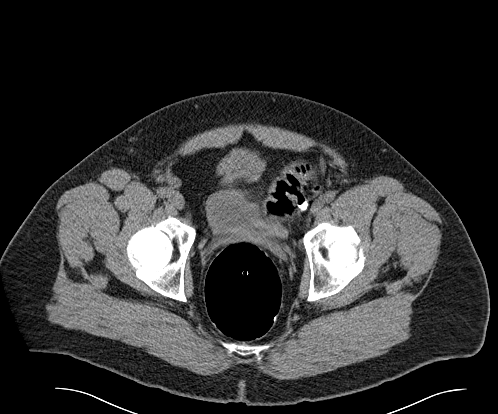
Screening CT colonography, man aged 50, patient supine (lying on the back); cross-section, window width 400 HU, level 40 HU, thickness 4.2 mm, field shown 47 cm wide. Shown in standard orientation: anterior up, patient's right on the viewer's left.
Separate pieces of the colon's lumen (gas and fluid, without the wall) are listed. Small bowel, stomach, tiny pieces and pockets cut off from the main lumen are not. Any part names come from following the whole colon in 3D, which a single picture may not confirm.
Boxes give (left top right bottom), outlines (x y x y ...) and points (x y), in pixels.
Level: about 14 cm below the iliac crests. 2 separate pieces of colon lumen.
1. Rectum, near the midline: (206 245 280 338); 6.9 cm wide; gas only.
2. Colonic loop, on the patient's left: outline (282 182 290 189 294 188 295 190 289 191 284 187 283 190 280 191 289 203 287 208 281 208 279 210 273 211 270 210 269 205 276 204 279 201 279 198 276 197 276 194 279 191 279 185 281 185); 1.0 cm wide; gas-filled, no fluid.
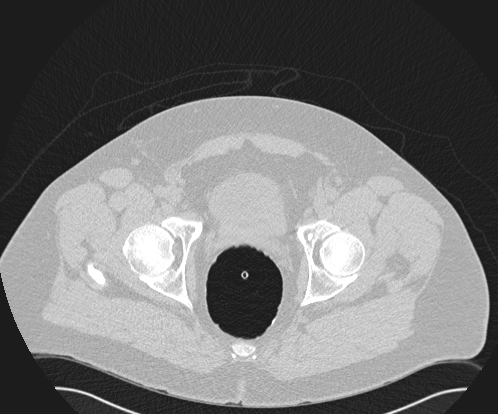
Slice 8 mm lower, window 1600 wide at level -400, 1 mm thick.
The open lumen of the colon shows in one place.
1. Rectum, across the midline: (207 246 281 338); 7.0 cm wide; gas-filled, no fluid.
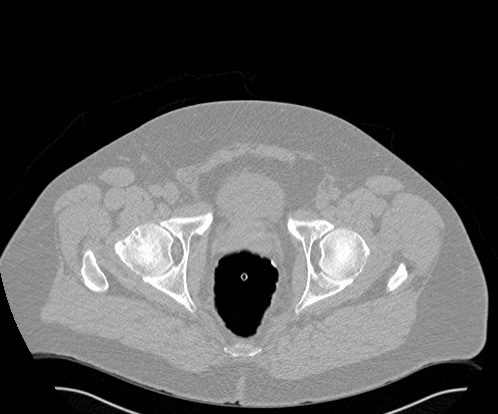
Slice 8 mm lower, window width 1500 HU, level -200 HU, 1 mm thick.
The open lumen of the colon shows in one place.
1. Rectum, near the midline: (214 251 277 336); 5.5 cm wide; gas-filled; some tagged residue lies along the wall.